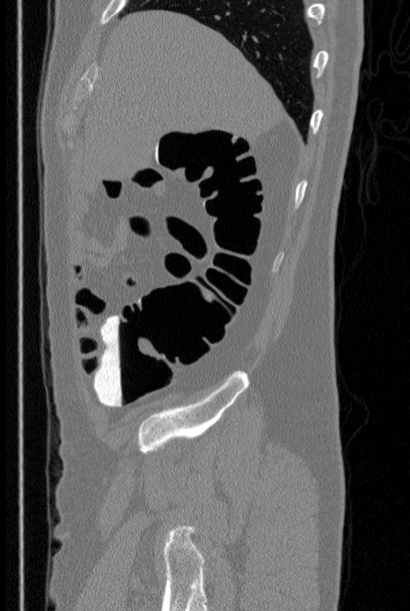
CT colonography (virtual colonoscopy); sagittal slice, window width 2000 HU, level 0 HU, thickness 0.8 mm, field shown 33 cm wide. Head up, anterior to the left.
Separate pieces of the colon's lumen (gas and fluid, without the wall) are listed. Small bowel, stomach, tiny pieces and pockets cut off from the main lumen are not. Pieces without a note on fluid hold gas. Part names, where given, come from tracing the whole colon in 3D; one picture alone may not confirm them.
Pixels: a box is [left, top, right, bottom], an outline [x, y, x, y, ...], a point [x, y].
Position: prone (lying on the front), as the fluid layers on the front side.
The plane lies 12 cm right of the midline. Colon lumen: 5 pieces.
1. Stretch from the ascending colon to the cecum: outline [185, 283, 197, 287, 206, 302, 215, 301, 228, 312, 221, 338, 212, 342, 202, 335, 208, 349, 184, 363, 178, 355, 170, 360, 149, 338, 139, 335, 138, 350, 162, 360, 171, 372, 169, 381, 128, 402, 124, 398, 99, 399, 94, 378, 105, 349, 100, 332, 103, 323, 127, 322, 125, 316, 111, 315, 123, 315, 125, 306, 134, 312, 136, 305, 141, 311, 143, 298, 154, 290]; 5.1 cm wide; fluid fills about 20%, tagged (920 HU), up to 24 mm deep, fluid at [94, 320, 123, 399].
2. Hepatic flexure running into the ascending colon: outline [209, 131, 231, 135, 233, 145, 241, 138, 248, 149, 234, 160, 252, 157, 254, 161, 255, 172, 238, 180, 258, 180, 261, 187, 255, 191, 262, 199, 260, 211, 252, 214, 259, 221, 259, 229, 250, 254, 217, 243, 214, 227, 218, 217, 208, 213, 206, 202, 219, 191, 202, 197, 199, 186, 213, 175, 214, 168, 207, 166, 199, 178, 190, 181, 185, 166, 171, 169, 159, 160, 160, 141, 165, 135]; 3.4 cm wide; gas-filled; some tagged residue lies along the wall.
3. Ascending colon: [198, 278, 234, 312]; 0.3 cm wide.
4. Ascending colon: outline [208, 269, 213, 269, 219, 273, 224, 274, 233, 282, 246, 289, 246, 292, 240, 304, 237, 304, 232, 301, 221, 290, 209, 281, 206, 276]; 1.3 cm wide.
5. Ascending colon: outline [217, 254, 225, 254, 244, 260, 250, 267, 249, 284, 246, 284, 233, 274, 215, 265, 214, 259]; 1.4 cm wide.